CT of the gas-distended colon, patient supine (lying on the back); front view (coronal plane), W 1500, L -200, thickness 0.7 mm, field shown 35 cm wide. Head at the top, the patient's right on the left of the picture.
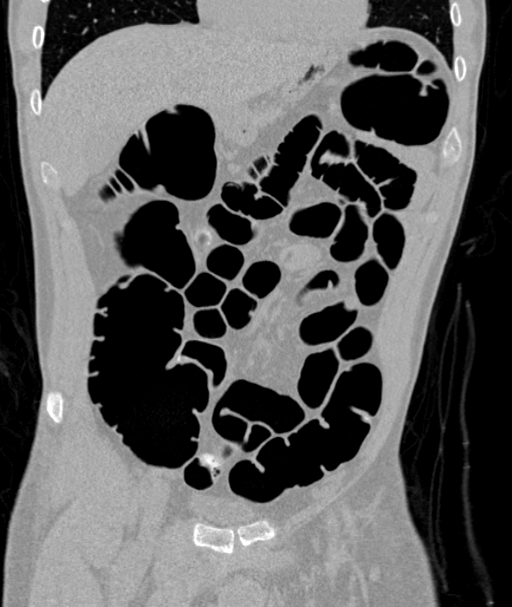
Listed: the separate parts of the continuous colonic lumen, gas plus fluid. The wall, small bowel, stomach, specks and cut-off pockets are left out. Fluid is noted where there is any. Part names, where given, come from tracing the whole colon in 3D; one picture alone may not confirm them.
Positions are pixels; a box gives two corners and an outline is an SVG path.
Colon lumen: 8 pieces.
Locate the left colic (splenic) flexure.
On the patient's left, x1=350 y1=41 x2=416 y2=70, 1.9 cm wide; on the patient's left, x1=418 y1=61 x2=433 y2=72, 0.7 cm wide.
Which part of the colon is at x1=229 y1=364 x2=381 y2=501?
Sigmoid colon, 2.8 cm wide.
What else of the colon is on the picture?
Cecum near the ascending colon, on the patient's right, x1=88 y1=275 x2=208 y2=467, 5.3 cm wide.
Ascending colon, on the patient's right, x1=116 y1=171 x2=132 y2=189, 0.5 cm wide.
Transverse colon, on the patient's right, outline M153 201L169 202L177 210L178 222L174 228L184 235L194 263V271L182 287L174 286L139 262L128 264L122 255L118 239L124 236L133 215Z, 3.5 cm wide.
Right colic (hepatic) flexure running into the ascending colon, on the patient's right, x1=120 y1=105 x2=215 y2=199, 4.3 cm wide.
Transverse colon near the left colic (splenic) flexure, on the patient's left, x1=341 y1=74 x2=448 y2=144, 3.9 cm wide.